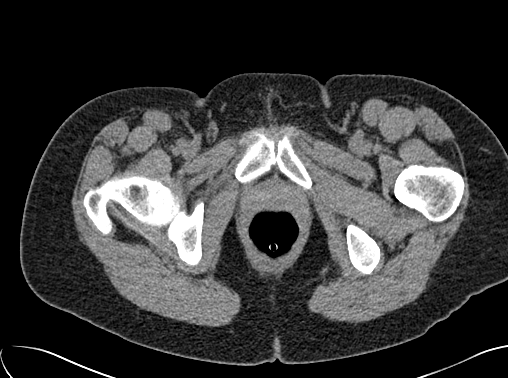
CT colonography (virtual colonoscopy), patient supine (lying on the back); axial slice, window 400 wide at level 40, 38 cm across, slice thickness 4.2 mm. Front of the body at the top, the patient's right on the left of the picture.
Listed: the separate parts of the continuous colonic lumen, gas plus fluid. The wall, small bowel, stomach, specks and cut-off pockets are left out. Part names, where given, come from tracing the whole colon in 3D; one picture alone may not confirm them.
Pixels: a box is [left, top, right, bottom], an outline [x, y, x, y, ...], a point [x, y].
Level: about 18 cm below the iliac crests. One piece of colon lumen.
| Part | Place | Width | Content |
| --- | --- | --- | --- |
| rectum | [251, 215, 296, 253] | 2.0 cm | gas-filled, no fluid |